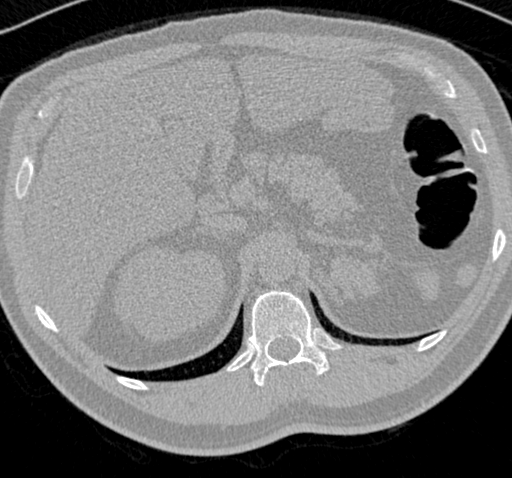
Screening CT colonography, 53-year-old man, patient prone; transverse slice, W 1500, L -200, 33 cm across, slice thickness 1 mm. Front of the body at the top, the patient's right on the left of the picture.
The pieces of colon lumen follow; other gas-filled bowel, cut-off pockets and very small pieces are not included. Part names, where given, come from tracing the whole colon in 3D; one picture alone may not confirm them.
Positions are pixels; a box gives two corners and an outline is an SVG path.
The slice lies about 15 cm above the iliac crests. Colon lumen: 2 pieces.
1. Splenic flexure, on the patient's left: outline M420 115L427 116L430 120L442 121L461 146L434 160L437 163H462V166L425 176L413 169L411 160L416 158L418 153L415 149L408 151L404 140L409 123Z; 2.4 cm wide; gas only.
2. Descending colon running into the splenic flexure, on the patient's left: x1=416 y1=173 x2=475 y2=248; 3.2 cm wide; no fluid.